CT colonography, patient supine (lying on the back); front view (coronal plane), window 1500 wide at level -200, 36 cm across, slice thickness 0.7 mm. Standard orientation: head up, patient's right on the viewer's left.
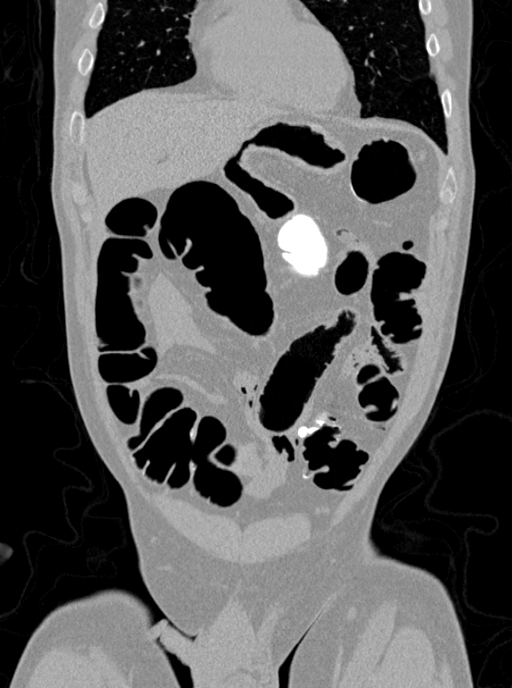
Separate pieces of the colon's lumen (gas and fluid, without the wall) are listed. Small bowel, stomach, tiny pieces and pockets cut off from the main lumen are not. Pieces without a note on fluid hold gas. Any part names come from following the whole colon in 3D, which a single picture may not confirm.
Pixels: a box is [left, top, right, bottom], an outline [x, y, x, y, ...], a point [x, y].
9 separate pieces of colon lumen.
1. Cecum, on the patient's right: outline [162, 388, 176, 389, 181, 395, 181, 401, 176, 407, 167, 411, 154, 423, 141, 442, 135, 447, 130, 447, 130, 439, 138, 437, 141, 434, 141, 420, 146, 402, 154, 392]; 1.7 cm wide.
2. Cecum, on the patient's right: outline [185, 408, 195, 413, 188, 431, 192, 445, 203, 418, 214, 418, 224, 428, 223, 440, 206, 455, 206, 460, 218, 469, 231, 472, 239, 481, 240, 494, 228, 505, 213, 502, 210, 495, 202, 495, 196, 488, 194, 476, 198, 465, 191, 458, 187, 464, 188, 478, 177, 487, 168, 483, 175, 461, 161, 482, 147, 474, 151, 462, 148, 458, 142, 467, 138, 466, 134, 454, 167, 419]; 2.7 cm wide.
3. Transverse colon running into the hepatic flexure, on the patient's right: outline [193, 182, 222, 188, 257, 235, 265, 276, 263, 291, 272, 310, 271, 323, 263, 333, 244, 331, 228, 316, 210, 307, 206, 294, 212, 288, 201, 284, 196, 276, 205, 267, 190, 268, 183, 262, 193, 245, 188, 236, 179, 254, 166, 240, 173, 258, 167, 257, 161, 248, 161, 219, 171, 195]; 4.5 cm wide.
4. Transverse colon, on the patient's left: [278, 215, 326, 278]; 2.8 cm wide; filled with fluid, tagged (1330 HU).
5. Sigmoid colon, on the patient's left: outline [324, 427, 338, 429, 338, 434, 332, 436, 334, 440, 326, 443, 331, 448, 335, 448, 342, 441, 349, 441, 355, 445, 354, 449, 357, 452, 367, 454, 367, 459, 358, 465, 357, 474, 342, 484, 344, 487, 351, 486, 349, 488, 324, 488, 314, 482, 317, 473, 326, 473, 330, 468, 326, 463, 315, 469, 309, 468, 309, 460, 303, 453, 307, 449, 305, 439, 311, 436, 301, 435, 301, 429]; 2.2 cm wide; fluid fills about 5%, tagged bright, near 1220 HU, fluid at [301, 428, 321, 436].
6. Left colic (splenic) flexure, on the patient's left: [351, 141, 414, 202]; 3.8 cm wide.
7. Sigmoid colon, on the patient's left: [358, 366, 378, 383]; 0.8 cm wide.
8. Sigmoid colon, on the patient's left: outline [382, 378, 386, 378, 397, 393, 397, 396, 392, 398, 389, 408, 391, 412, 395, 410, 388, 418, 375, 420, 369, 418, 367, 414, 376, 412, 379, 408, 374, 403, 368, 403, 363, 407, 359, 401, 359, 395, 366, 385, 374, 383]; 1.8 cm wide.
9. Descending colon, on the patient's left: [371, 252, 425, 342]; 2.7 cm wide.